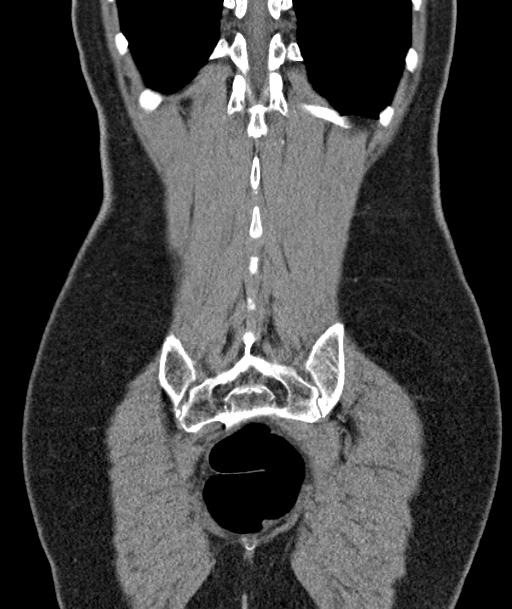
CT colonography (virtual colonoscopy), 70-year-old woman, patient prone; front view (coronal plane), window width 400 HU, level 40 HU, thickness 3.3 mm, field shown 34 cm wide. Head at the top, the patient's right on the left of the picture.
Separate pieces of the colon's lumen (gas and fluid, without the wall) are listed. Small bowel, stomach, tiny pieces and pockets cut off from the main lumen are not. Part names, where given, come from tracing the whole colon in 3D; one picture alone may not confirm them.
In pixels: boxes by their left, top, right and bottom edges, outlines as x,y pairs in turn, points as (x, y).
The open lumen of the colon shows in one place.
1. Rectum near the sigmoid colon, near the midline: (l=206, t=427, r=301, b=530); 3.5 cm wide; gas only.